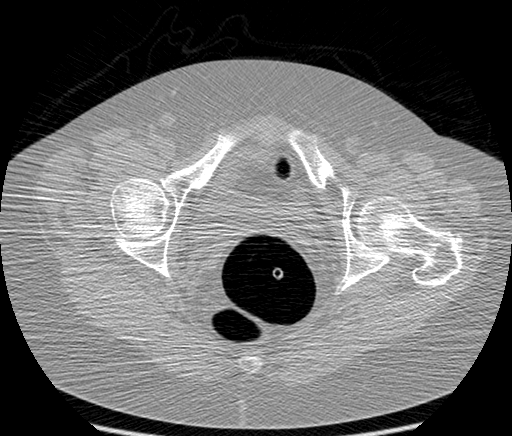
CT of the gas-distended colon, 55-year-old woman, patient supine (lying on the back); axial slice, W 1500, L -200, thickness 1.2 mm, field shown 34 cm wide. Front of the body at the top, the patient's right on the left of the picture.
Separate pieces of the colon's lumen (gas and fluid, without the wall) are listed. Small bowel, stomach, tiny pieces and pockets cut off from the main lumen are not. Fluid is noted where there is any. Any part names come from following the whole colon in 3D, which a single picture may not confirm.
Positions are pixels; a box gives two corners and an outline is an SVG path.
Level: about 14 cm below the top of the iliac crests. Colon lumen: 2 pieces.
Rectosigmoid region, near the midline, at x1=213 y1=310 x2=258 y2=340: 1.8 cm wide. Rectum, near the midline, at x1=222 y1=236 x2=315 y2=324: 4.9 cm wide, gas, with bright residue at its wall.